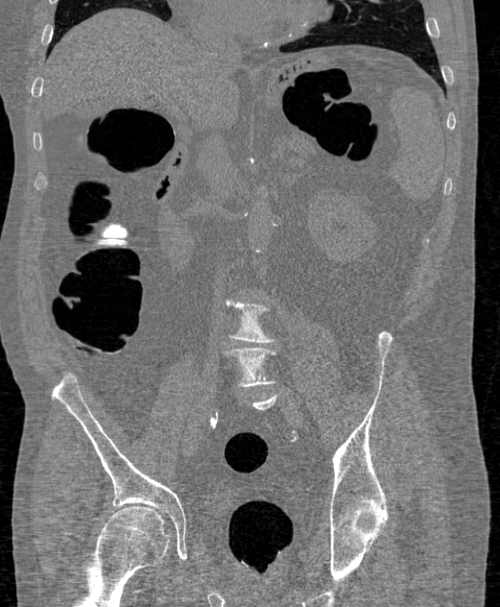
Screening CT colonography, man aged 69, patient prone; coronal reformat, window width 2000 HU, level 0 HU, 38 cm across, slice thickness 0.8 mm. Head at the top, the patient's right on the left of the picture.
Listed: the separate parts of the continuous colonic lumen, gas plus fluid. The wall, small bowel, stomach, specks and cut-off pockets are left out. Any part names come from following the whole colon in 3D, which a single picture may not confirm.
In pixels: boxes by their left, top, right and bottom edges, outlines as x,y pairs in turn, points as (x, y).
7 separate pieces of colon lumen.
1. Ascending colon, on the patient's right: (l=53, t=249, r=141, b=350); 4.6 cm wide; gas-filled, no fluid.
2. Transverse colon, on the patient's right: (l=69, t=183, r=110, b=235); 2.5 cm wide; gas-filled, no fluid.
3. Transverse colon running into the hepatic flexure, on the patient's right: (l=88, t=108, r=173, b=171); 4.5 cm wide; gas-filled, no fluid.
4. Ascending colon, on the patient's right: (l=95, t=224, r=128, b=245); 1.6 cm wide; fluid-filled, almost no gas, tagged bright, near 1340 HU.
5. Upper rectum or lowest sigmoid colon, near the midline: (l=225, t=433, r=267, b=471); 2.9 cm wide; no fluid.
6. Rectum: (l=229, t=502, r=292, b=572); 4.4 cm wide; gas-filled; some tagged residue lies along the wall.
7. Descending colon near the left colic (splenic) flexure, on the patient's left: outline (331,69,344,72,350,91,338,98,323,92,323,100,329,101,323,110,326,112,334,103,361,104,370,113,367,124,375,125,375,138,363,159,349,158,352,141,342,154,328,151,315,136,292,123,284,112,283,96,289,87,295,86,298,76); 3.1 cm wide; no fluid.